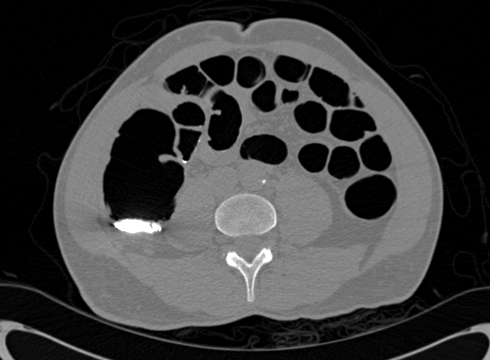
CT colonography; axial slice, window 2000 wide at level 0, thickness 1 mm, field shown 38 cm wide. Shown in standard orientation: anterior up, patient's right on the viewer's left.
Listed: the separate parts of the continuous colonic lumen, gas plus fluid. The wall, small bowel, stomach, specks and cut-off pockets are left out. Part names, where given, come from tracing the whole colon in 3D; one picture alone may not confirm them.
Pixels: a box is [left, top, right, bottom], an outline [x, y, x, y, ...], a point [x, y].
The fluid lies against the back wall of the bowel, so the patient is supine.
Height: at the iliac crests. 2 separate pieces of colon lumen.
Cecum near the ascending colon, on the patient's right, at [104, 109, 183, 233]: 5.3 cm wide, 10% of it is fluid, tagged bright, near 2660 HU, up to 13 mm deep, fluid at [115, 217, 160, 233]. Descending colon, on the patient's left, at [345, 175, 395, 218]: 3.1 cm wide, gas-filled, no fluid.
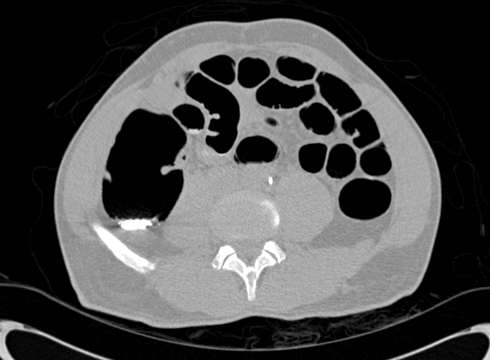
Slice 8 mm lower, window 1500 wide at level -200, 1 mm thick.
The open lumen of the colon shows in 2 places.
Cecum near the ascending colon, on the patient's right, at [103, 109, 185, 228]: 4.5 cm wide, 5% of it is fluid, tagged bright, near 2640 HU, up to 10 mm deep, fluid at [121, 216, 154, 228]. Sigmoid-descending junction, on the patient's left, at [339, 179, 390, 218]: 3.1 cm wide, gas only.
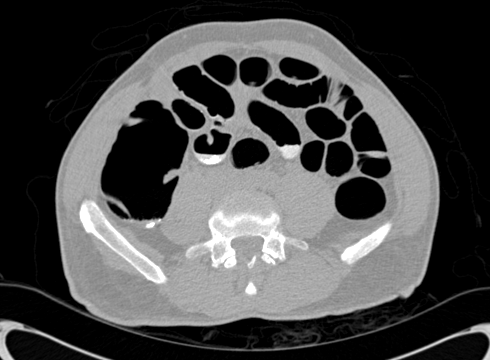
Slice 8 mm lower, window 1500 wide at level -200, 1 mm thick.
3 separate pieces of colon lumen.
Cecum near the ascending colon, on the patient's right, at outline [145, 101, 158, 102, 187, 135, 179, 166, 162, 176, 164, 185, 177, 177, 169, 203, 158, 223, 150, 227, 142, 223, 143, 217, 133, 217, 120, 199, 105, 192, 101, 182, 120, 129, 144, 120, 131, 113]: 4.6 cm wide, under 5% fluid, contrast-tagged, about 320 HU, up to 9 mm deep, fluid at [142, 217, 160, 227]. Cecum, on the patient's right, at [108, 202, 127, 217]: 0.5 cm wide, gas only. Sigmoid-descending junction, on the patient's left, at [336, 177, 384, 218]: 3.1 cm wide, filled with gas.